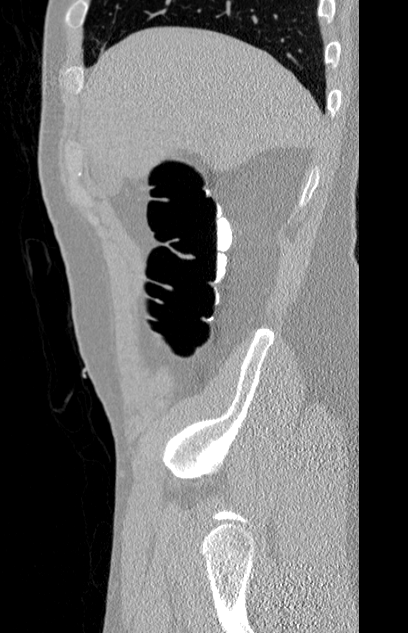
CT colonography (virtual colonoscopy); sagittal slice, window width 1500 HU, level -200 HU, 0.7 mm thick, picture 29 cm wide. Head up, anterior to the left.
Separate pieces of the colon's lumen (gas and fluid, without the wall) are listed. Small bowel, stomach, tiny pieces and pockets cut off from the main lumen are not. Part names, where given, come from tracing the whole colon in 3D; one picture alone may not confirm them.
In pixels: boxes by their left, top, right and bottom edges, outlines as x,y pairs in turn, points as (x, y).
Position: supine, as the fluid layers on the back side.
The plane lies 11 cm right of the midline. The open lumen of the colon shows in one place.
| Part | Place | Width | Content |
| --- | --- | --- | --- |
| ascending colon near the cecum | (l=145, t=162, r=231, b=355) | 3.5 cm | 5% of it is fluid, tagged bright, near 1340 HU, up to 13 mm deep, fluid at (l=214, t=205, r=231, b=280) |